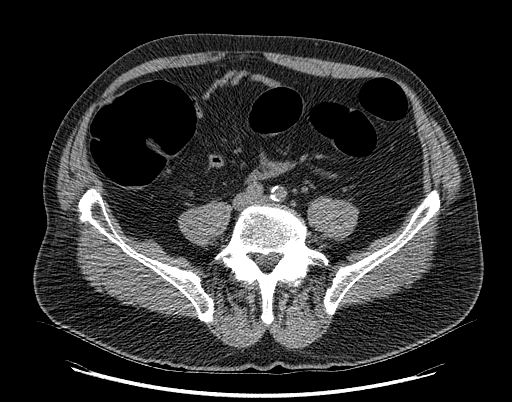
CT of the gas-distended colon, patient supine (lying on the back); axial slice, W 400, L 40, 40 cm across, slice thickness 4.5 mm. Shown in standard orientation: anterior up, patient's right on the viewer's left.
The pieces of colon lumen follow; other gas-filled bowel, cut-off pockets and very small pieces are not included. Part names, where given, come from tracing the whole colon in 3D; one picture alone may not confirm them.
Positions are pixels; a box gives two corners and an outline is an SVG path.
Level: about 3 cm below the iliac crests. 4 separate pieces of colon lumen.
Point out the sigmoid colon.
Near the midline, x1=253 y1=88 x2=300 y2=131, 3.1 cm wide, gas only; on the patient's left, outline M322 105H332L344 110L340 126L353 112L360 113L374 132V144L371 149L361 155L350 154L341 149L336 142L338 136L336 132L329 135L316 126L314 114Z, 2.8 cm wide, gas-filled, no fluid.
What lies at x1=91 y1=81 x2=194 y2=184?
Cecum near the ascending colon, 4.3 cm wide, gas only.
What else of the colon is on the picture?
Sigmoid-descending junction, on the patient's left, x1=360 y1=79 x2=405 y2=119, 2.8 cm wide, filled with gas.